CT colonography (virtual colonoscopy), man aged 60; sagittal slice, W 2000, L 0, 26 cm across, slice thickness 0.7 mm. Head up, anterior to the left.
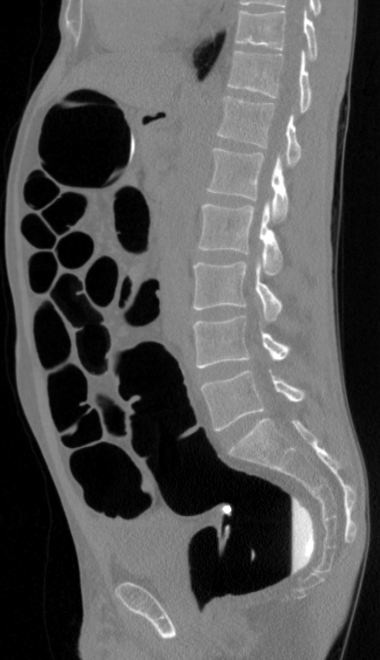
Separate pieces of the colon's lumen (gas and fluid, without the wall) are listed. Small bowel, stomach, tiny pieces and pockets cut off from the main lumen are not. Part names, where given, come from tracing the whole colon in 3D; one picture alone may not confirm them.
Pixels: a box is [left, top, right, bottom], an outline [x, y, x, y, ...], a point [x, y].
Patient supine (face up): fluid settles along the posterior wall.
The plane lies in the midline. 4 separate pieces of colon lumen.
Transverse colon at [39, 90, 134, 186]: 5.3 cm wide, under 5% fluid, tagged (590 HU), up to 5 mm deep, fluid at [128, 136, 134, 156]. Sigmoid colon at outline [101, 442, 121, 449, 128, 456, 140, 474, 139, 488, 155, 505, 131, 517, 107, 515, 89, 505, 83, 487, 72, 472, 70, 459, 80, 449]: 3.9 cm wide, a trace of fluid. Sigmoid colon at [104, 401, 125, 434]: 1.3 cm wide, gas only. Stretch from the rectum to the sigmoid colon at outline [148, 342, 161, 345, 177, 363, 194, 417, 195, 423, 177, 439, 187, 438, 201, 428, 216, 458, 225, 466, 258, 477, 289, 497, 297, 497, 308, 511, 316, 529, 316, 548, 298, 578, 286, 575, 263, 588, 225, 592, 200, 605, 192, 588, 190, 544, 199, 531, 213, 528, 217, 554, 221, 557, 232, 529, 229, 523, 223, 526, 224, 518, 229, 518, 234, 508, 222, 501, 200, 513, 176, 512, 164, 499, 148, 465, 149, 456, 140, 455, 133, 447, 131, 417, 136, 412, 132, 405, 142, 397, 138, 393, 127, 399, 122, 397, 117, 367, 123, 352]: 5.7 cm wide, about 10% fluid, contrast-tagged, about 740 HU, up to 20 mm deep, fluid at [288, 497, 316, 578].